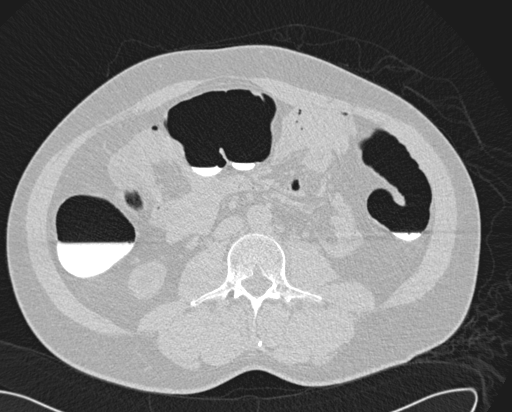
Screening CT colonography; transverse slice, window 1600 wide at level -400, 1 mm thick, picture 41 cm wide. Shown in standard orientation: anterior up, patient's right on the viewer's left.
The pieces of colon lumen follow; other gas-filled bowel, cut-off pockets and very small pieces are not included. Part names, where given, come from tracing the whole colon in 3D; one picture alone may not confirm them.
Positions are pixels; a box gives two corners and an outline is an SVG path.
The fluid lies against the posterior wall of the bowel, so the patient is supine (lying on the back).
Level: about 3 cm above the top of the iliac crests. 3 separate pieces of colon lumen.
Colonic loop, on the patient's right, at x1=56 y1=196 x2=134 y2=277: 5.6 cm wide, about 40% fluid, tagged (660 HU), up to 30 mm deep, fluid at x1=58 y1=240 x2=133 y2=277. Colonic loop, on the patient's right, at x1=167 y1=90 x2=275 y2=175: 4.9 cm wide, about 5% fluid, tagged bright, near 730 HU, up to 9 mm deep, fluid at x1=232 y1=161 x2=260 y2=169 and x1=190 y1=165 x2=221 y2=175. Colonic loop, on the patient's left, at outline M377 131L394 137L405 148L429 186L428 219L415 238L396 236L368 210L369 196L378 189L385 190L397 205H406L405 196L398 188L363 159L362 145Z: 2.9 cm wide, about 5% fluid, tagged (770 HU), up to 7 mm deep, fluid at x1=394 y1=231 x2=420 y2=239.